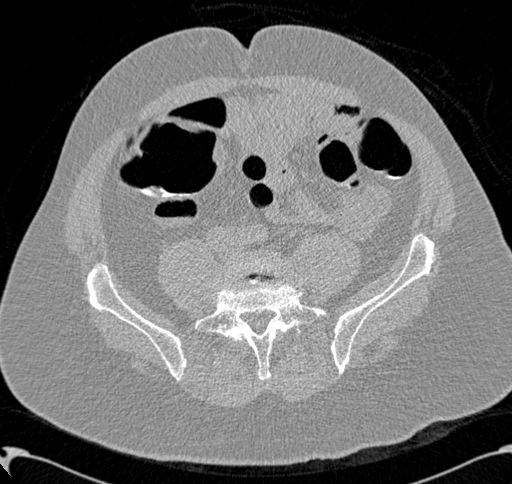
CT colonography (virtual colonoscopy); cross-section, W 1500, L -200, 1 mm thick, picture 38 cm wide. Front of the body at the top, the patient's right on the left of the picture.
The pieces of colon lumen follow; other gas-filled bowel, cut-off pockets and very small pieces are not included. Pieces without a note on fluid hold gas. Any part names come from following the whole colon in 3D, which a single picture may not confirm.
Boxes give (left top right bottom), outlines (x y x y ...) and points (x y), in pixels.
Patient supine (face up): fluid settles along the posterior wall.
Height: about 3 cm below the iliac crests. The open lumen of the colon shows in 4 places.
1. Loop of colon, on the patient's right: (121 123 215 197); 4.9 cm wide; about 5% fluid, tagged (370 HU), up to 10 mm deep, fluid at (137 185 178 197).
2. Loop of colon, on the patient's right: outline (210 98 221 100 224 106 224 121 219 127 201 120 170 114 178 108); 1.9 cm wide.
3. Loop of colon, on the patient's left: (320 141 355 181); 2.3 cm wide.
4. Loop of colon, on the patient's left: outline (374 118 387 123 408 150 410 165 398 179 388 177 389 168 375 169 365 164 360 157 360 149 363 148 361 144 365 138 367 126); 2.9 cm wide; a trace of fluid.